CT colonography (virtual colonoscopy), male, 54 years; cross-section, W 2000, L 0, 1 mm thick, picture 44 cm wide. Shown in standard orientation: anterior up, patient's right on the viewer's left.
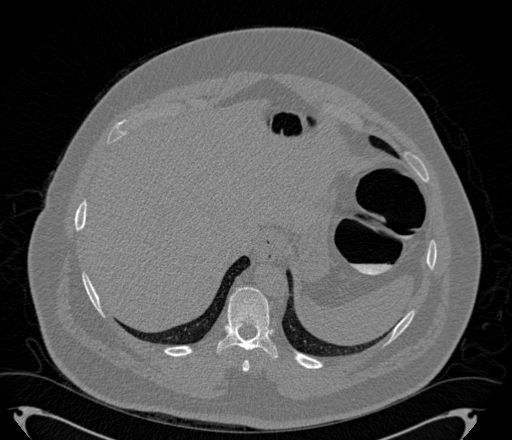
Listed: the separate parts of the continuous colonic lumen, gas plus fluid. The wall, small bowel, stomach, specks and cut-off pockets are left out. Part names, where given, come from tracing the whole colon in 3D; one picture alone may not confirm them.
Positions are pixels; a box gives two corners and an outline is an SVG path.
Position: supine, as the fluid layers on the back side.
Height: about 19 cm above the iliac crests. Colon lumen: 3 pieces.
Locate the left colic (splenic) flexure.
On the patient's left, x1=335 y1=219 x2=401 y2=274, 3.6 cm wide, fluid fills about 15%, tagged bright, near 400 HU, up to 11 mm deep, fluid at x1=351 y1=262 x2=392 y2=274; on the patient's left, x1=356 y1=169 x2=425 y2=234, 3.8 cm wide, gas, with bright residue at its wall.
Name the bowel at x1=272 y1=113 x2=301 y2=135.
Transverse colon, 1.5 cm wide, no fluid.